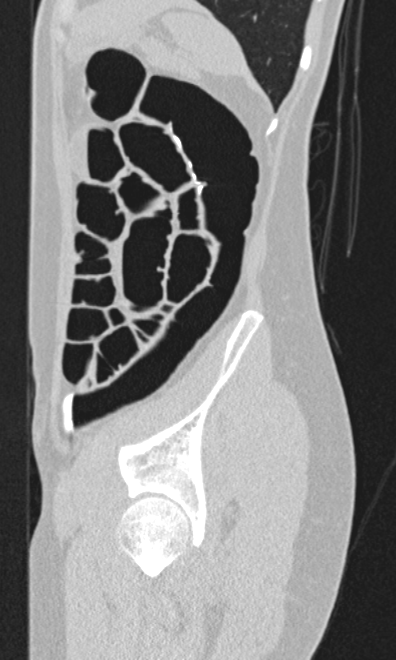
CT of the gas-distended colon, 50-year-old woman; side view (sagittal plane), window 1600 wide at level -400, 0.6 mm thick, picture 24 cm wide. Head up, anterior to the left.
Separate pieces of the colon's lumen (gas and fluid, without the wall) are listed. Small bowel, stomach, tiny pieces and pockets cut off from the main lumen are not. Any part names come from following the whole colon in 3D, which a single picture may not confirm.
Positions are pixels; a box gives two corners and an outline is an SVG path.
Patient prone (lying on the front): fluid settles along the anterior wall.
The plane lies 9 cm left of the midline. The open lumen of the colon shows in 2 places.
| Part | Place | Width | Content |
| --- | --- | --- | --- |
| descending colon near the sigmoid colon | outline M153 76L197 86L233 114L247 134L251 145L248 153L257 164V181L250 217L242 230L239 273L224 308L166 380L138 400L66 427L63 401L68 395H86L111 385L158 345L181 307L205 287L213 286L210 279L222 242L207 228L203 192H197L199 184L195 181L208 184L197 177L193 179L192 174L196 173L187 163L191 160L174 132L173 122L164 123L141 111Z | 3.7 cm | a little fluid, contrast-tagged, about 940 HU, up to 7 mm deep, fluid at x1=195 y1=181 x2=204 y2=192 and x1=63 y1=395 x2=73 y2=427 |
| left colic (splenic) flexure | x1=86 y1=49 x2=144 y2=120 | 3.0 cm | filled with gas |